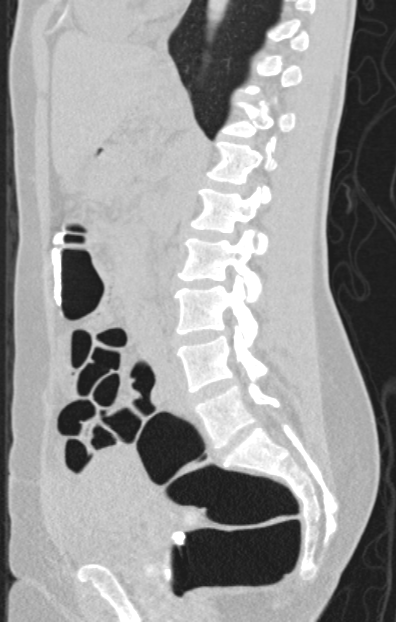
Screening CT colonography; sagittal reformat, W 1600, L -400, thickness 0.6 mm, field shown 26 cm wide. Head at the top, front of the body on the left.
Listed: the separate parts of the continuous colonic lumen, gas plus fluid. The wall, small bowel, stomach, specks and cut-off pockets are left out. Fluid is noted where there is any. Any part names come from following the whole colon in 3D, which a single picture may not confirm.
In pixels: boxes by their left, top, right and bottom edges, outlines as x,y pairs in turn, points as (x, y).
Patient prone: fluid settles along the front wall.
The plane lies 2 cm left of the midline. Colon lumen: 4 pieces.
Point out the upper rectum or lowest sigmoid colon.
(l=167, t=465, r=297, b=523), 3.3 cm wide.
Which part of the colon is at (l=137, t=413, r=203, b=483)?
Sigmoid colon, 3.4 cm wide.
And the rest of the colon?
Transverse colon, (l=52, t=233, r=102, b=319), 3.0 cm wide, fluid fills about 20%, contrast-tagged, about 1070 HU, up to 10 mm deep, fluid at (l=52, t=233, r=66, b=309).
Rectum, (l=173, t=520, r=299, b=595), 3.6 cm wide, gas-filled; some tagged residue lies along the wall.